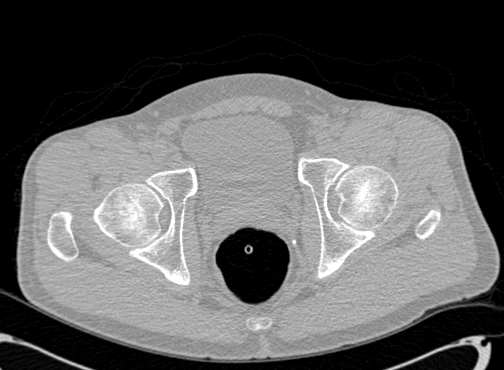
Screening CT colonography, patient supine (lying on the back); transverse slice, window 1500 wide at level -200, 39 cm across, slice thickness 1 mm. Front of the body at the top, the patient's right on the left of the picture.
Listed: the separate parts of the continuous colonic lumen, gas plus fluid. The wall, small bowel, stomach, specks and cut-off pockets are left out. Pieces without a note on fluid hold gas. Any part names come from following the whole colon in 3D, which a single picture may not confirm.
Pixels: a box is [left, top, right, bottom], an outline [x, y, x, y, ...], a point [x, y].
The slice lies about 16 cm below the top of the iliac crests. The open lumen of the colon shows in one place.
1. Rectum, near the midline: [216, 228, 288, 302]; 5.1 cm wide.